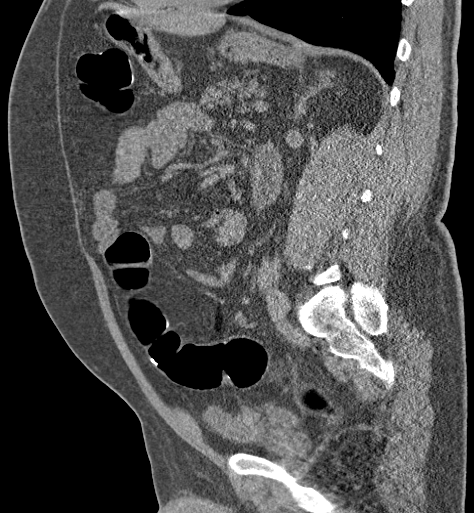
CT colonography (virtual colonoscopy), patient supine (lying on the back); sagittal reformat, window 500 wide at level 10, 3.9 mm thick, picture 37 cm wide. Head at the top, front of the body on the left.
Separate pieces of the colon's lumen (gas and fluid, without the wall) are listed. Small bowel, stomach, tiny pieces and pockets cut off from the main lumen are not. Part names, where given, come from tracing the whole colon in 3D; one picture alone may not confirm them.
Positions are pixels; a box gives two corners and an outline is an SVG path.
The plane lies 4 cm left of the midline. 5 separate pieces of colon lumen.
1. Transverse colon: x1=77 y1=50 x2=131 y2=110; 2.8 cm wide; filled with gas.
2. Sigmoid colon: x1=106 y1=233 x2=148 y2=261; 2.1 cm wide; filled with gas.
3. Sigmoid colon: x1=116 y1=269 x2=146 y2=286; 1.3 cm wide; no fluid.
4. Sigmoid colon: x1=131 y1=303 x2=164 y2=342; 2.3 cm wide; gas-filled, no fluid.
5. Sigmoid colon near the rectum: outline M168 333L178 338L173 357L186 345L226 347L234 340L244 339L261 348L265 355L264 368L257 379L247 385L237 384L224 363L219 383L214 386L201 388L180 383L170 377L150 353L153 345Z; 3.2 cm wide; gas, with bright residue at its wall.